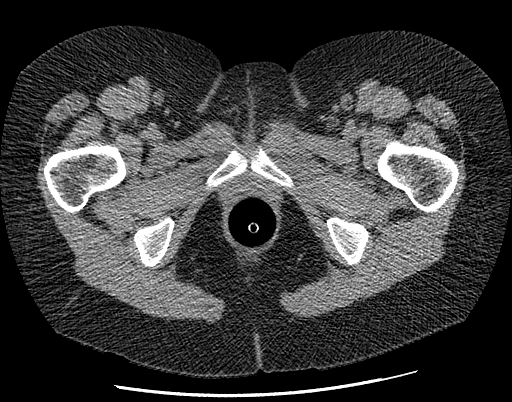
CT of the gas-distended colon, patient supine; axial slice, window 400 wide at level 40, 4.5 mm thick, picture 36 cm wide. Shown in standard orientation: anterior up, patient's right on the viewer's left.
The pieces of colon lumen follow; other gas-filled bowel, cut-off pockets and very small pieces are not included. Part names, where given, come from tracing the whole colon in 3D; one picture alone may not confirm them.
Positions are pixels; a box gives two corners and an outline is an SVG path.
Height: about 17 cm below the top of the iliac crests. One piece of colon lumen.
1. Rectum, near the midline: x1=230 y1=201 x2=273 y2=242; 2.8 cm wide; gas-filled, no fluid.